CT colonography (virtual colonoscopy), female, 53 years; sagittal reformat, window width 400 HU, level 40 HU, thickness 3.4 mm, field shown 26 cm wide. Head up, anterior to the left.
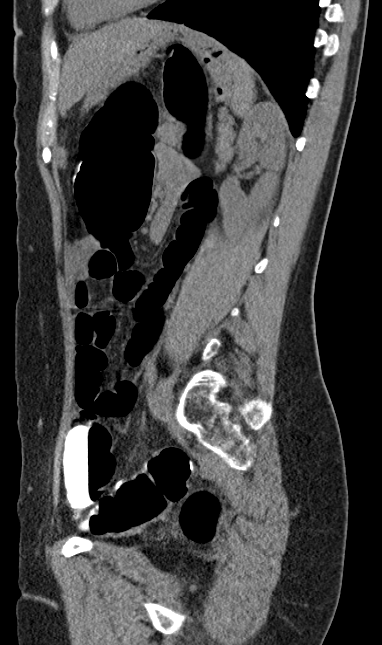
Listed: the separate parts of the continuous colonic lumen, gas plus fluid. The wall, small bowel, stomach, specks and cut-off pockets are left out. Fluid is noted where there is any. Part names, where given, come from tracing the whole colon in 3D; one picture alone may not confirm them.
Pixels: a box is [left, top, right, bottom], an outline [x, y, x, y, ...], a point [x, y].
Patient prone (face down): fluid settles along the anterior wall.
The plane lies 3 cm left of the midline. Colon lumen: 6 pieces.
1. Sigmoid colon: [64, 425, 113, 501]; 3.2 cm wide; 60% of it is fluid, tagged (540 HU), up to 20 mm deep, fluid at [64, 425, 93, 501].
2. Transverse colon near the splenic flexure: [75, 85, 155, 241]; 5.0 cm wide.
3. Sigmoid colon: outline [140, 475, 145, 476, 164, 502, 159, 511, 146, 520, 122, 529, 105, 529, 97, 533, 82, 526, 91, 514, 90, 510, 101, 507, 101, 501, 117, 498, 120, 492, 114, 493, 114, 490, 118, 482, 136, 482]; 2.7 cm wide; fluid fills about 10%, contrast-tagged, about 270 HU, up to 7 mm deep, fluid at [114, 482, 125, 493], [90, 508, 100, 513] and [82, 516, 91, 529].
4. Sigmoid colon: outline [170, 448, 185, 455, 188, 466, 188, 473, 183, 481, 185, 491, 174, 500, 163, 491, 149, 467, 152, 460, 158, 459, 163, 452]; 2.3 cm wide.
5. Descending colon running into the splenic flexure: [164, 46, 204, 117]; 2.7 cm wide.
6. Rectum: [182, 495, 216, 540]; 2.2 cm wide.